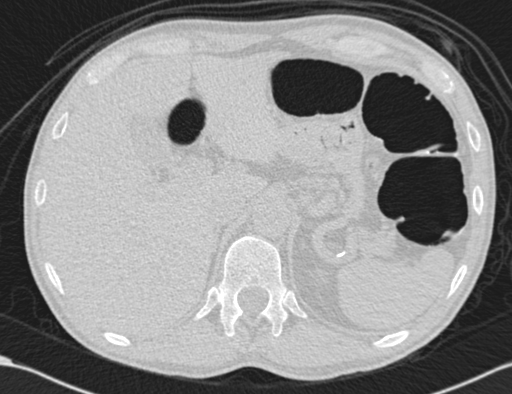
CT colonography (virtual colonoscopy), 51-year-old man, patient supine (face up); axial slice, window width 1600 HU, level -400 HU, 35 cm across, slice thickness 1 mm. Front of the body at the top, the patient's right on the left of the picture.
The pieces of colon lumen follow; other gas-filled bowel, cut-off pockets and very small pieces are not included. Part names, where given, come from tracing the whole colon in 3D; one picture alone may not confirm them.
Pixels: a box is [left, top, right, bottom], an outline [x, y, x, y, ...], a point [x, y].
The slice lies about 14 cm above the top of the iliac crests. 4 separate pieces of colon lumen.
1. Hepatic flexure, on the patient's right: [168, 100, 204, 143]; 2.2 cm wide; gas-filled, no fluid.
2. Transverse colon, on the patient's left: [272, 59, 362, 115]; 3.8 cm wide; no fluid.
3. Left colic (splenic) flexure running into the transverse colon, on the patient's left: [362, 73, 456, 152]; 4.3 cm wide; no fluid.
4. Descending colon running into the left colic (splenic) flexure, on the patient's left: [378, 157, 466, 244]; 4.7 cm wide; filled with gas.